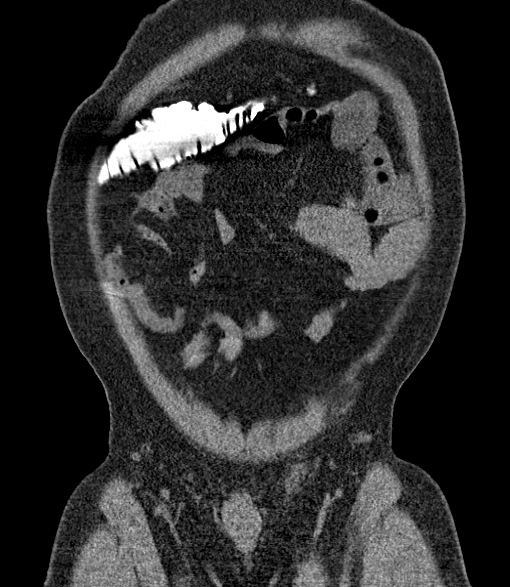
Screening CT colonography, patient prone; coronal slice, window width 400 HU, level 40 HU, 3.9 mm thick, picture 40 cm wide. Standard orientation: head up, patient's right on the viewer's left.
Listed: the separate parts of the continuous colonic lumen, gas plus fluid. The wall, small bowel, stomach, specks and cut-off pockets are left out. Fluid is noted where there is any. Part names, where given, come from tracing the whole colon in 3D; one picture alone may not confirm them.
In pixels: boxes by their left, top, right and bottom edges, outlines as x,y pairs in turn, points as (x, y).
Colon lumen: one piece.
1. Transverse colon, on the patient's right: outline (178,102,190,102,197,112,202,103,218,113,243,108,244,119,209,149,166,167,102,174,116,144,132,134,138,124,150,119,154,110); 4.1 cm wide; filled with fluid, contrast-tagged, about 580 HU.